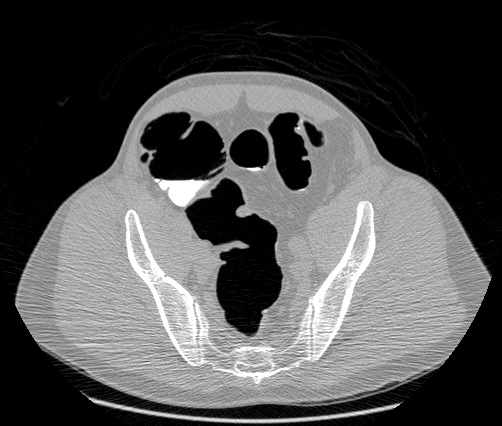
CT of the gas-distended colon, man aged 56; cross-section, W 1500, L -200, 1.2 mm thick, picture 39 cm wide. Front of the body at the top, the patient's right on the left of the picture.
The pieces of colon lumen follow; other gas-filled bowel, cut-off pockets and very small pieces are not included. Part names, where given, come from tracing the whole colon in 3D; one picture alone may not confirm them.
Pixels: a box is [left, top, right, bottom], an outline [x, y, x, y, ...], a point [x, y].
Patient supine: fluid settles along the back wall.
Level: about 8 cm below the top of the iliac crests. Colon lumen: 5 pieces.
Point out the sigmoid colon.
Sigmoid colon near the rectum, near the midline, outline [224, 179, 233, 182, 241, 193, 243, 203, 234, 214, 239, 218, 255, 214, 276, 232, 273, 257, 281, 274, 280, 288, 275, 300, 260, 311, 258, 323, 251, 324, 258, 325, 254, 332, 243, 332, 231, 324, 217, 295, 219, 271, 227, 263, 220, 254, 250, 245, 239, 239, 213, 244, 201, 238, 186, 211, 196, 201, 211, 198, 211, 191], 4.7 cm wide, gas, with bright residue at its wall; near the midline, [230, 130, 267, 167], 2.7 cm wide, gas-filled; some tagged residue lies along the wall; on the patient's left, outline [285, 113, 297, 115, 293, 131, 301, 137, 306, 151, 306, 154, 300, 158, 303, 161, 307, 160, 310, 166, 307, 184, 296, 189, 286, 184, 278, 170, 274, 141, 269, 130, 275, 118], 2.3 cm wide, filled with gas; on the patient's left, [304, 123, 321, 145], 0.9 cm wide, no fluid.
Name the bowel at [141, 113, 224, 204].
Cecum near the ascending colon, 4.2 cm wide, fluid fills about 15%, contrast-tagged, about 1010 HU, up to 22 mm deep, fluid at [154, 177, 207, 204].